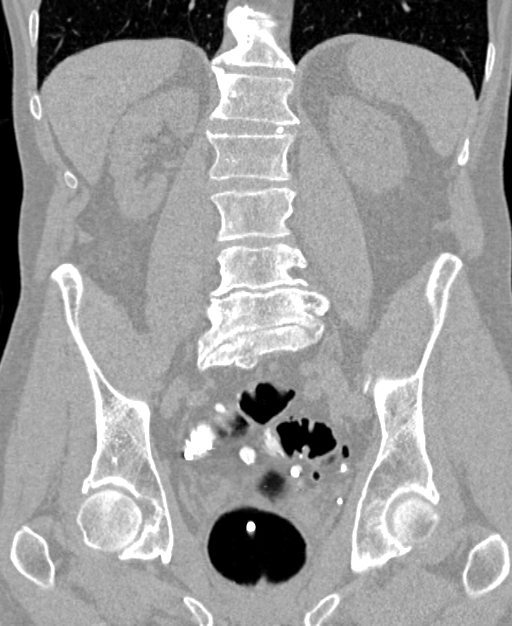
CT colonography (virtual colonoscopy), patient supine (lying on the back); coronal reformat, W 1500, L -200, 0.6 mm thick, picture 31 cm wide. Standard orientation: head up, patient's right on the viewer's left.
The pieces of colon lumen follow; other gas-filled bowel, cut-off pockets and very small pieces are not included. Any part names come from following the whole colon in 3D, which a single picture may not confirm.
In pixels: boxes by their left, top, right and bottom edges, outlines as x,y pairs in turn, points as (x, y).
3 separate pieces of colon lumen.
Rectum, near the midline, at (l=208, t=509, r=304, b=582): 4.1 cm wide, gas-filled; some tagged residue lies along the wall. Sigmoid colon, near the midline, at outline (260,383,263,385,264,383,268,383,281,396,290,390,293,391,292,397,286,401,284,407,263,423,253,419,240,405,243,393,246,393,253,400,255,399,256,388): 1.6 cm wide, gas only. Sigmoid colon, on the patient's left, at (l=277, t=420, r=335, b=457): 1.5 cm wide, gas, with bright residue at its wall.